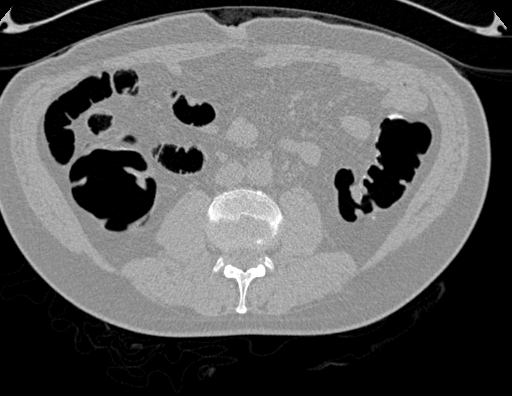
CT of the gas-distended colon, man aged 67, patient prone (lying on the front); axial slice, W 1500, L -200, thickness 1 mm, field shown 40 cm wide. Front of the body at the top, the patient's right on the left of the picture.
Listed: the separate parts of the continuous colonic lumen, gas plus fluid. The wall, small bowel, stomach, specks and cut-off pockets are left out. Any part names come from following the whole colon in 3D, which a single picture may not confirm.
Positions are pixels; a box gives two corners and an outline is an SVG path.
Height: about 3 cm above the iliac crests. Colon lumen: 2 pieces.
1. Ascending colon, on the patient's right: x1=70 y1=149 x2=155 y2=230; 4.0 cm wide; gas-filled, no fluid.
2. Descending colon, on the patient's left: outline M389 115H399L409 124H424L430 133L429 143L423 153L415 155L419 163L413 167L411 179L398 180L404 188L397 199L381 207L369 198L371 210L364 212L355 207L354 220H347L340 212L336 175L341 169L350 171L353 180L348 185L349 195L361 206L363 197L370 194L364 180L374 182L369 169L371 166L384 169L377 158L381 152L376 144L382 131L381 124Z; 3.2 cm wide; a little fluid, tagged bright, near 420 HU, up to 5 mm deep, fluid at x1=388 y1=115 x2=402 y2=120.